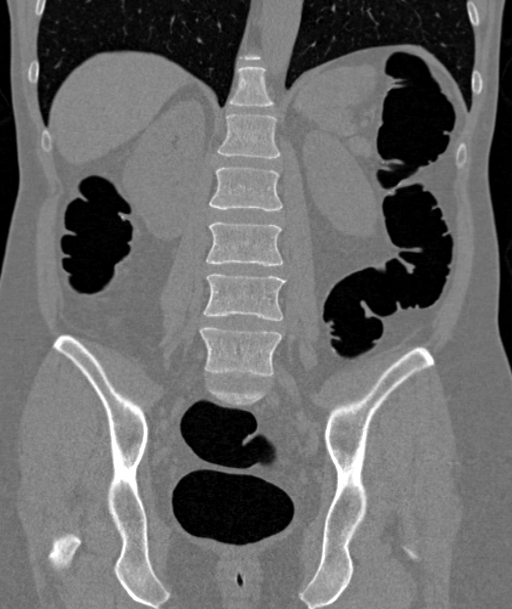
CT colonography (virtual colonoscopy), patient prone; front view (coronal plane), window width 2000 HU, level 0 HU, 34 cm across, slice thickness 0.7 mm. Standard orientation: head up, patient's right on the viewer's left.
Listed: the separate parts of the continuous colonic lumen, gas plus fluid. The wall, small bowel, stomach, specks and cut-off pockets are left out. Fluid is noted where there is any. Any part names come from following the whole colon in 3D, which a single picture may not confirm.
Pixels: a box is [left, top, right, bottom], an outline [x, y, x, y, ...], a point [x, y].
The open lumen of the colon shows in 5 places.
1. Hepatic flexure running into the ascending colon, on the patient's right: [62, 176, 131, 292]; 3.4 cm wide.
2. Rectum: [173, 470, 293, 544]; 4.5 cm wide.
3. Sigmoid colon near the rectum, on the patient's right: [181, 401, 272, 467]; 3.5 cm wide.
4. Descending colon, on the patient's left: outline [413, 185, 434, 198, 430, 209, 440, 210, 446, 227, 441, 236, 451, 238, 441, 291, 426, 307, 403, 308, 396, 300, 386, 315, 361, 299, 364, 317, 380, 321, 380, 336, 370, 348, 342, 355, 332, 344, 342, 339, 331, 333, 334, 321, 324, 319, 325, 303, 336, 284, 369, 267, 384, 272, 396, 259, 407, 274, 414, 273, 416, 266, 400, 253, 423, 248, 396, 245, 383, 209, 386, 197]; 3.1 cm wide.
5. Descending colon running into the splenic flexure, on the patient's left: outline [396, 52, 418, 57, 425, 64, 440, 93, 450, 103, 454, 119, 452, 128, 442, 131, 448, 141, 433, 161, 428, 159, 395, 185, 385, 187, 378, 171, 393, 171, 394, 165, 405, 163, 396, 157, 383, 158, 378, 151, 385, 98, 390, 90, 407, 85, 400, 83, 405, 78, 386, 72, 387, 61]; 4.1 cm wide.